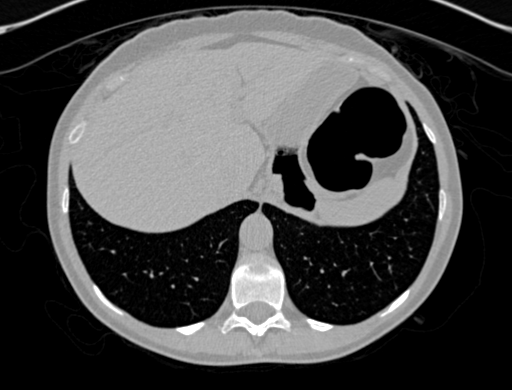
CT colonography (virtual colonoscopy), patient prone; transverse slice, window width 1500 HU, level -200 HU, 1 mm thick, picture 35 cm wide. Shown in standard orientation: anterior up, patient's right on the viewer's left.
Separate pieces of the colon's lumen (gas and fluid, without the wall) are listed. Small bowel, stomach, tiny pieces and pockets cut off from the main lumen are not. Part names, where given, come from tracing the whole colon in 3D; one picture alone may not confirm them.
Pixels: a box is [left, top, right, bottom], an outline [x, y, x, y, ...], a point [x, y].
Height: about 17 cm above the top of the iliac crests. Colon lumen: one piece.
| Part | Side | Place | Width | Content |
| --- | --- | --- | --- | --- |
| left colic (splenic) flexure | on the patient's left | [307, 88, 405, 190] | 4.3 cm | gas only |
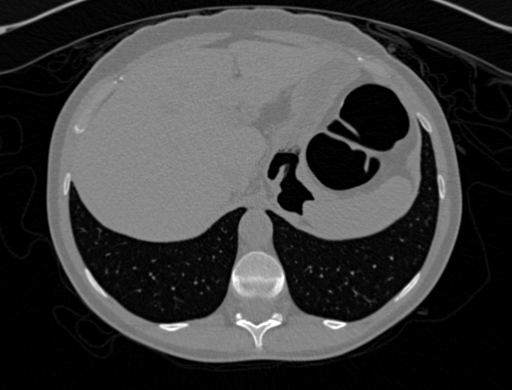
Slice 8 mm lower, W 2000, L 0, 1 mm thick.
Colon lumen: 2 pieces.
| Part | Side | Place | Width | Content |
| --- | --- | --- | --- | --- |
| left colic (splenic) flexure | on the patient's left | outline [320, 133, 345, 143, 352, 151, 363, 152, 365, 158, 362, 168, 365, 173, 369, 170, 371, 158, 376, 159, 376, 171, 366, 181, 348, 188, 335, 189, 325, 185, 310, 168, 306, 153, 310, 141] | 3.0 cm | gas only |
| left colic (splenic) flexure | on the patient's left | outline [368, 84, 390, 90, 408, 119, 406, 133, 384, 150, 361, 144, 328, 128, 338, 121, 355, 136, 360, 135, 340, 116, 340, 112, 347, 96] | 3.5 cm | gas only |
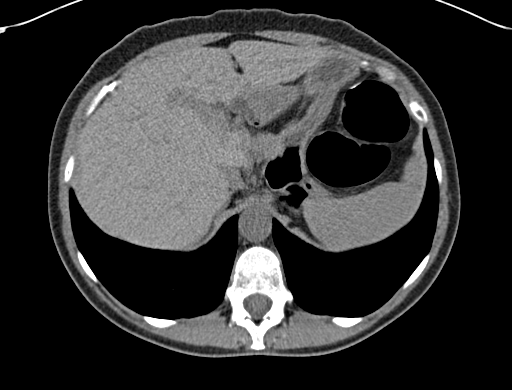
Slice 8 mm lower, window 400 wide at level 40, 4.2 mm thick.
The open lumen of the colon shows in 2 places.
| Part | Side | Place | Width | Content |
| --- | --- | --- | --- | --- |
| descending colon near the left colic (splenic) flexure | on the patient's left | [308, 133, 388, 185] | 3.2 cm | gas-filled, no fluid |
| left colic (splenic) flexure | on the patient's left | [345, 82, 407, 140] | 3.4 cm | filled with gas |